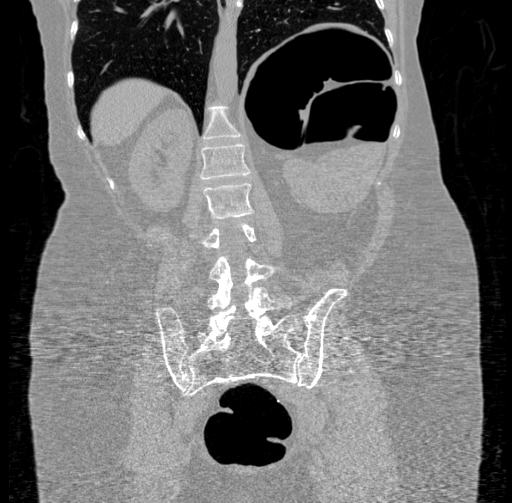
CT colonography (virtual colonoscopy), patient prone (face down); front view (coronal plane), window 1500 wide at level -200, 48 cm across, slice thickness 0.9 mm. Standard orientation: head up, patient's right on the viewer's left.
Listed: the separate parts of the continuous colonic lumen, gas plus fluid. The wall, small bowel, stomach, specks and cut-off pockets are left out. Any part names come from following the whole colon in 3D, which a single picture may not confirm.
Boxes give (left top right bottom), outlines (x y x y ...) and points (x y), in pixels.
The open lumen of the colon shows in 2 places.
1. Colon, across the midline: (204 383 291 465); 4.6 cm wide; gas only.
2. Colon, on the patient's left: (245 29 396 149); 5.5 cm wide; gas only.